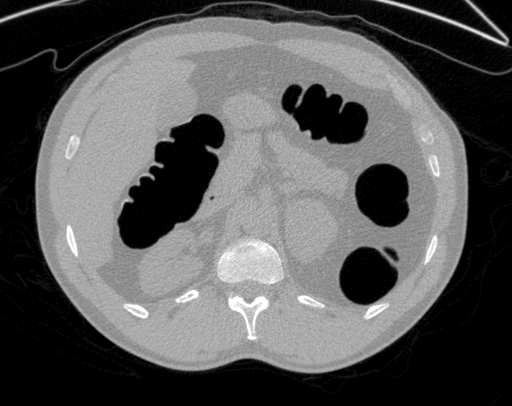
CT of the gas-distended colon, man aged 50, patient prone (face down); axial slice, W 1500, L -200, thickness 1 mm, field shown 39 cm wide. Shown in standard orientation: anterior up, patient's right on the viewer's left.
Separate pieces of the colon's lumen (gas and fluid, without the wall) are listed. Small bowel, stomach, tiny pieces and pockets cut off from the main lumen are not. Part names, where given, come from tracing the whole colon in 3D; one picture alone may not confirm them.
Positions are pixels; a box gives two corners and an outline is an SVG path.
The slice lies about 14 cm above the iliac crests. 4 separate pieces of colon lumen.
Transverse colon running into the hepatic flexure, on the patient's right, at outline M199 115L213 117L223 132L218 147L204 145L217 163L200 202L193 214L175 222L153 243L129 246L121 236L118 220L124 205L134 202L129 194L131 187H139L141 178L155 180L150 168L164 167L155 159L156 146L161 142L173 143L172 129Z: 3.8 cm wide, gas-filled, no fluid. Transverse colon, on the patient's left, at outline M317 84L323 88L326 98L332 95L340 97L339 114L347 103H356L364 109L367 118L362 135L357 140L331 142L325 135L313 138L311 130L301 129L294 113L283 107V96L290 86L301 89L293 106L296 109L307 90Z: 2.7 cm wide, filled with gas. Descending colon, on the patient's left, at x1=340 y1=248 x2=396 y2=303: 3.8 cm wide, no fluid. Transverse colon, on the patient's left, at x1=356 y1=164 x2=407 y2=225: 3.8 cm wide, gas-filled, no fluid.